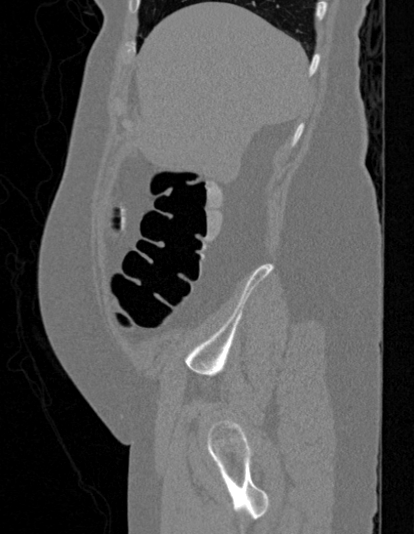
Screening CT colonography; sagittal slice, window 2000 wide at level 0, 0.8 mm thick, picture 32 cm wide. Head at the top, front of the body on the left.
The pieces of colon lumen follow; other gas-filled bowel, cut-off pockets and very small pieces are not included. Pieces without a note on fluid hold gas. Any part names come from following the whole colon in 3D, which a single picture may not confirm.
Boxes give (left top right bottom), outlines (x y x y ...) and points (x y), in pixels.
Position: supine (lying on the back), as the fluid layers on the posterior side.
The plane lies 10 cm right of the midline. One piece of colon lumen.
1. Ascending colon near the cecum: outline (163 172 193 173 184 181 187 186 204 182 204 188 219 191 219 202 202 207 217 210 221 222 208 236 193 235 201 243 194 250 197 277 176 274 189 291 175 304 154 291 171 311 156 326 142 326 111 284 117 274 142 284 122 267 130 251 154 262 137 247 140 240 165 246 141 233 148 212 174 216 154 204 173 191 170 186 151 192 153 178); 2.8 cm wide; about 5% fluid, about 180 HU, up to 14 mm deep, fluid at (205 188 221 203) and (204 208 221 235).